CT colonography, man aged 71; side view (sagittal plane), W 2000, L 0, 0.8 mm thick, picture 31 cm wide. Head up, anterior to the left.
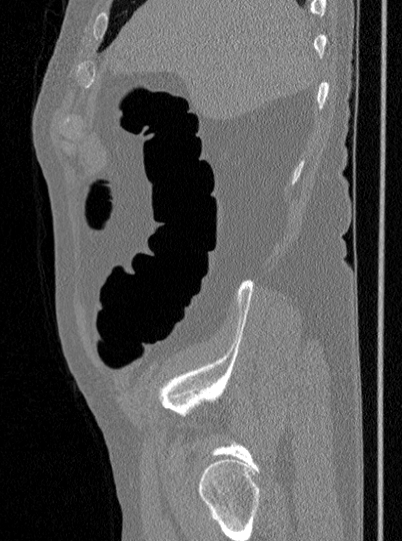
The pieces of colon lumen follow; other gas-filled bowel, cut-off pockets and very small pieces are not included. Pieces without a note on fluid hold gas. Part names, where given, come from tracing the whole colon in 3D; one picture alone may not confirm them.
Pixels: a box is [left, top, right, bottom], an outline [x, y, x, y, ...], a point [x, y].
The fluid lies against the back wall of the bowel, so the patient is supine.
The plane lies 11 cm right of the midline. Colon lumen: 2 pieces.
Transverse colon at [86, 180, 110, 229]: 1.9 cm wide. Stretch from the hepatic flexure to the cecum at outline [135, 89, 187, 102, 186, 112, 198, 122, 197, 159, 211, 169, 209, 195, 221, 203, 222, 221, 213, 249, 206, 252, 199, 290, 183, 306, 182, 318, 162, 339, 142, 341, 141, 355, 111, 367, 98, 351, 101, 289, 115, 267, 134, 275, 137, 254, 155, 255, 148, 240, 165, 223, 154, 218, 153, 183, 144, 163, 144, 143, 155, 133, 144, 134, 147, 124, 138, 133, 121, 125, 121, 103]: 5.3 cm wide, under 5% fluid, untagged (20 HU), up to 5 mm deep, fluid at [216, 202, 222, 229].